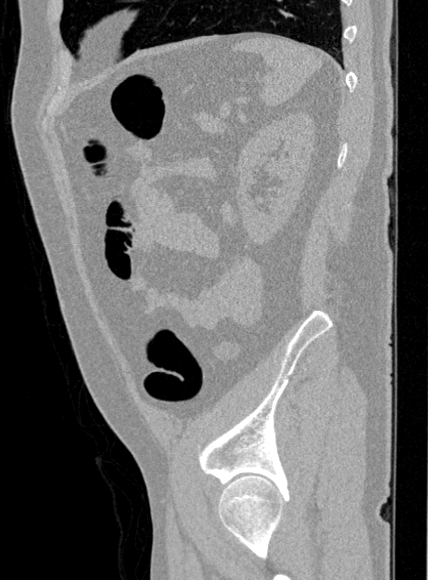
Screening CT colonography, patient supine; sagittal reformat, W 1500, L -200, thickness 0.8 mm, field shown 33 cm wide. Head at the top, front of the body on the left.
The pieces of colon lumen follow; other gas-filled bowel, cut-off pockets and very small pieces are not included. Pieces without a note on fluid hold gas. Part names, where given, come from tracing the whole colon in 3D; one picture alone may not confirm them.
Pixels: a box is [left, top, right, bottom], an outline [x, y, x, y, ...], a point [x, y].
The plane lies 8 cm left of the midline. 3 separate pieces of colon lumen.
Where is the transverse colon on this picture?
[84, 144, 104, 162], 1.2 cm wide; [111, 75, 164, 138], 3.8 cm wide.
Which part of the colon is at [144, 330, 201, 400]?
Sigmoid colon near the descending colon, 2.6 cm wide.